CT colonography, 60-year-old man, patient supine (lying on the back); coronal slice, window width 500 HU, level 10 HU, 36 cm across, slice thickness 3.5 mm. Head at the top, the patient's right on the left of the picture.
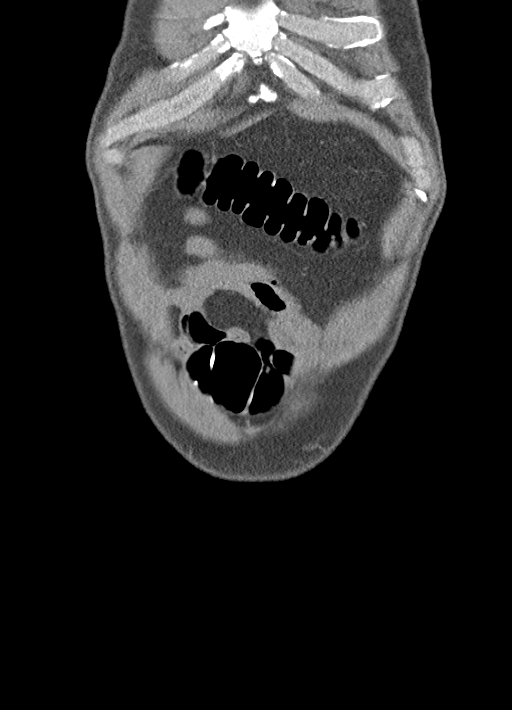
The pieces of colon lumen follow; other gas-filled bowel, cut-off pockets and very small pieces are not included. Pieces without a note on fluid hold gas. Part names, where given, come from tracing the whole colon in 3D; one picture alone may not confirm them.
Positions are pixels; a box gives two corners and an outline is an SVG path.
Colon lumen: 4 pieces.
1. Colonic loop, on the patient's right: x1=184 y1=157 x2=198 y2=187; 0.7 cm wide.
2. Colonic loop, near the midline: outline M222 342L253 349L260 363L239 411L216 400L209 383L204 389L189 367L191 358L202 348L208 347L210 354L207 370L210 373L216 361V347Z; 3.0 cm wide; gas-filled; some tagged residue lies along the wall.
3. Colonic loop, across the midline: outline M231 156L240 160L241 172L254 164L257 180L269 172L272 189L278 180L287 182L284 204L302 196L303 218L312 199L322 201L327 212L323 235L334 216L336 231L318 245L316 232L301 241V228L284 239V221L277 231L266 230L269 213L259 225L244 220L250 200L239 212L233 209L234 197L227 208L219 206L218 196L208 202V180Z; 2.3 cm wide.
4. Colonic loop, near the midline: outline M272 372L278 374L281 382L279 394L268 405L260 407L255 411H251L250 406L253 402L255 390L261 375L264 373L267 377Z; 1.6 cm wide; gas-filled; some tagged residue lies along the wall.